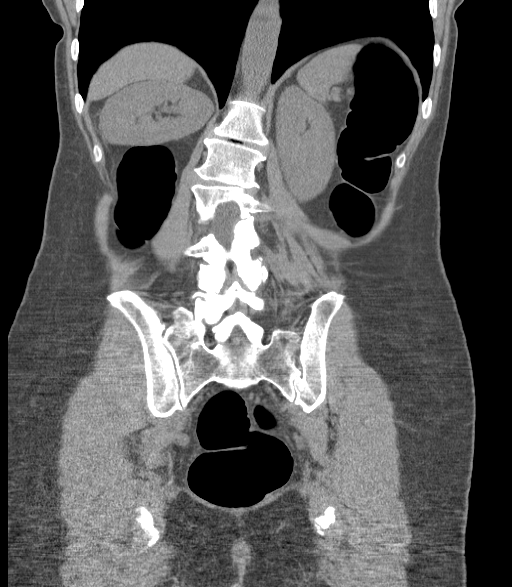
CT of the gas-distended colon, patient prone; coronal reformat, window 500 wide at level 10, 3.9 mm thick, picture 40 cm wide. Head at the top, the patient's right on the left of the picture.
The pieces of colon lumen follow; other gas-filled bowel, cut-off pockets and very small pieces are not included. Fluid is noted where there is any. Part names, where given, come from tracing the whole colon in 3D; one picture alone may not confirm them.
Boxes give (left top right bottom), outlines (x y x y ...) and points (x y), in pixels.
Colon lumen: 6 pieces.
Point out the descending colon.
On the patient's left, (331 185 372 234), 2.8 cm wide; on the patient's left, outline (370 46 389 50 397 57 409 72 416 93 415 116 406 136 395 142 391 151 359 157 364 162 389 160 384 185 371 192 343 176 338 153 339 140 348 127 348 116 353 112 351 103 358 91 356 66), 4.9 cm wide.
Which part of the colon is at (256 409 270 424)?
Sigmoid colon, 0.7 cm wide.
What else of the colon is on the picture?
Hepatic flexure running into the ascending colon, on the patient's right, (116 146 174 238), 4.4 cm wide.
Ascending colon, on the patient's right, (120 234 140 244), 0.6 cm wide.
Rectum near the sigmoid colon, near the midline, outline (225 392 237 395 243 402 248 421 245 432 274 439 285 447 291 459 284 483 248 505 215 503 201 497 189 485 190 468 200 456 242 452 252 446 242 443 217 448 201 443 197 430 200 416 217 395), 4.2 cm wide.